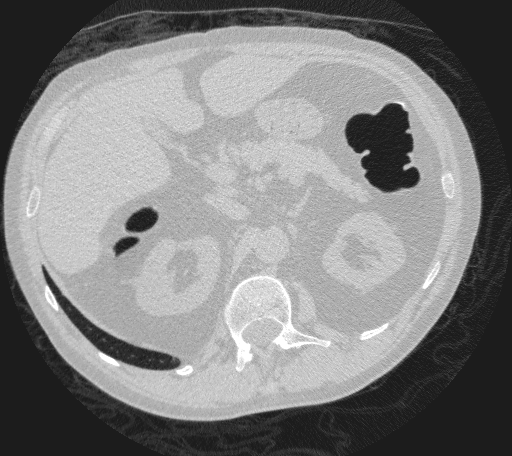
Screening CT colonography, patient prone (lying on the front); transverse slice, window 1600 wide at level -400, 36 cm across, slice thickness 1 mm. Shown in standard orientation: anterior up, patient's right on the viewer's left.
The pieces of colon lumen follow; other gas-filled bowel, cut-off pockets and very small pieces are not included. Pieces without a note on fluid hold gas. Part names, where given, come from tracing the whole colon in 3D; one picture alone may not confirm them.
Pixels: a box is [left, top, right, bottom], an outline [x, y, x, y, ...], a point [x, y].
The slice lies about 12 cm above the top of the iliac crests. Colon lumen: 3 pieces.
| Part | Side | Place | Width |
| --- | --- | --- | --- |
| right colic (hepatic) flexure | on the patient's right | [116, 238, 137, 253] | 0.7 cm |
| right colic (hepatic) flexure | on the patient's right | [126, 209, 156, 231] | 1.3 cm |
| left colic (splenic) flexure | on the patient's left | outline [390, 104, 400, 105, 407, 114, 408, 127, 404, 133, 410, 135, 412, 147, 405, 153, 409, 161, 401, 167, 403, 171, 415, 168, 418, 178, 411, 186, 386, 191, 365, 176, 368, 170, 362, 165, 362, 158, 371, 151, 365, 148, 357, 152, 348, 142, 346, 129, 354, 116, 375, 116] | 2.9 cm |